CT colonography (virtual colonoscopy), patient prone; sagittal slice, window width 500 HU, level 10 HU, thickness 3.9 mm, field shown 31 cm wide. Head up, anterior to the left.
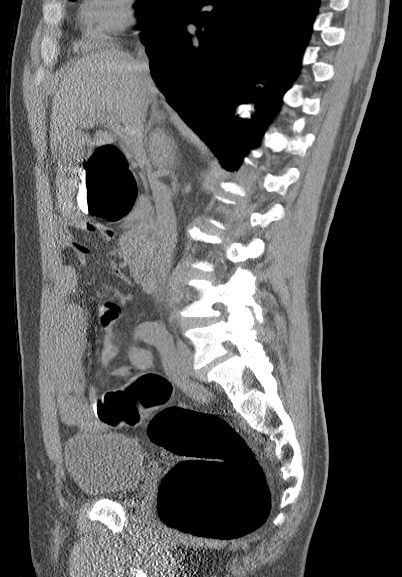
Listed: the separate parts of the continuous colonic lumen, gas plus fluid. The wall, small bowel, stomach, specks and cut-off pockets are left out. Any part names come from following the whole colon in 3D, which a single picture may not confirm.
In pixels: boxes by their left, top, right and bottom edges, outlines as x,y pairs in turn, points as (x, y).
The plane lies 2 cm right of the midline. The open lumen of the colon shows in 4 places.
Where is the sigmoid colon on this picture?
Outline (126,390,128,391,129,397,138,415,138,419,136,421,131,423,122,416,118,421,110,423,102,419,98,414,95,414,93,408,94,404,103,407,106,404,107,394,116,394,118,391,123,393), 1.9 cm wide, 5% of it is fluid, contrast-tagged, about 670 HU, up to 5 mm deep, fluid at (l=93, t=404, r=98, b=414); (l=136, t=374, r=169, b=405), 2.3 cm wide, filled with gas.
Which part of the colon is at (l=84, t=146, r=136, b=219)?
Transverse colon, 3.6 cm wide, under 5% fluid, tagged bright, near 890 HU, up to 5 mm deep, fluid at (l=84, t=203, r=90, b=212).
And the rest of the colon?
Rectum near the sigmoid colon, (l=149, t=408, r=269, b=538), 5.8 cm wide, no fluid.